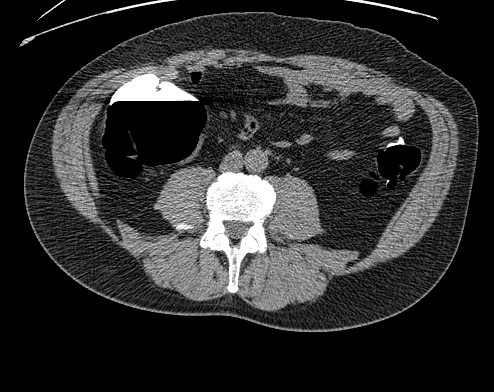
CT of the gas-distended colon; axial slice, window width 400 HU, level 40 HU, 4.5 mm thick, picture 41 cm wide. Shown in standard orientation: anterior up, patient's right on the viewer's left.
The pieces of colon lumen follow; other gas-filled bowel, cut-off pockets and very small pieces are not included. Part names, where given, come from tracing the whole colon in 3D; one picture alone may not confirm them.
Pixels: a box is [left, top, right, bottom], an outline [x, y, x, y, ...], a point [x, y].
The fluid lies against the anterior wall of the bowel, so the patient is prone.
Height: about 1 cm above the iliac crests. The open lumen of the colon shows in 3 places.
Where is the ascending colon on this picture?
Stretch from the ascending colon to the cecum, on the patient's right, [103, 74, 204, 163], 5.7 cm wide, 25% of it is fluid, tagged (1000 HU), up to 27 mm deep, fluid at [111, 74, 197, 105]; on the patient's right, [109, 156, 136, 173], 1.2 cm wide, no fluid.
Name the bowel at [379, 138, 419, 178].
Descending colon near the sigmoid colon, 1.7 cm wide, about 10% fluid, tagged bright, near 270 HU, fluid at [388, 138, 410, 148].